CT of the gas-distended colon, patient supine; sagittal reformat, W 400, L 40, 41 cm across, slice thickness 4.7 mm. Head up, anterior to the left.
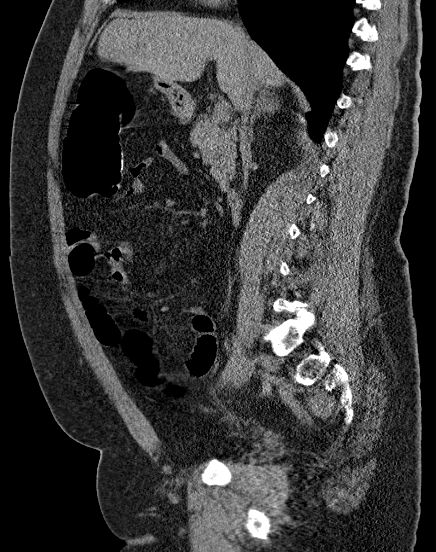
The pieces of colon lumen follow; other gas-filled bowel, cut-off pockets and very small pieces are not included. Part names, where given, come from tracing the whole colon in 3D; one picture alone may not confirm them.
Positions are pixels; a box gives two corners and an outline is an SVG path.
The plane lies 3 cm right of the midline. The open lumen of the colon shows in 2 places.
| Part | Place | Width | Content |
| --- | --- | --- | --- |
| transverse colon near the hepatic flexure | x1=63 y1=70 x2=131 y2=194 | 5.2 cm | filled with gas |
| sigmoid colon | x1=128 y1=337 x2=145 y2=351 | 1.3 cm | gas only |